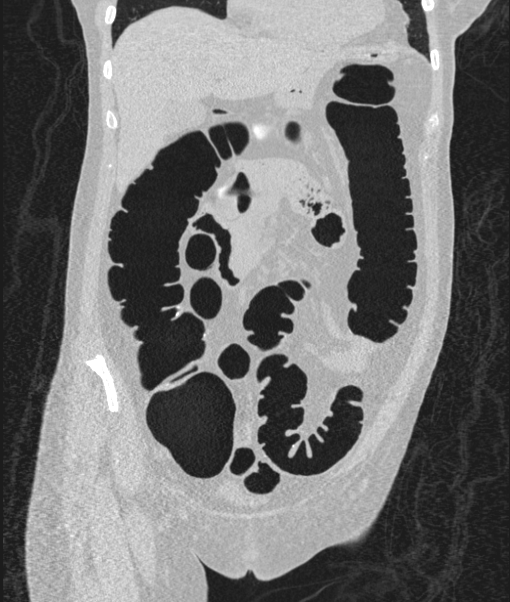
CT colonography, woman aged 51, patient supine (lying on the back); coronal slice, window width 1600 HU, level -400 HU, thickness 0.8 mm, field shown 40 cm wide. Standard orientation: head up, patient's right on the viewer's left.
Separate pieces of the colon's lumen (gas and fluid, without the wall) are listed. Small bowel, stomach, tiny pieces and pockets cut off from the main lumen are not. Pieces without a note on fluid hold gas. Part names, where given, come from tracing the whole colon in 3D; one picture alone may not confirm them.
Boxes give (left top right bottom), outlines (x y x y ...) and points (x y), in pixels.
Colon lumen: 8 pieces.
1. Colon, on the patient's right: outline (199 131 219 165 212 183 193 196 196 210 177 241 178 278 162 285 179 285 182 298 159 310 174 308 171 321 184 313 199 319 204 346 198 357 148 389 142 382 139 326 122 318 127 300 115 299 109 285 110 269 124 267 111 257 109 233 116 213 129 211 122 205 129 186 154 168 161 149); 5.0 cm wide.
2. Colon, on the patient's right: (147 373 234 477); 5.8 cm wide.
3. Colon, near the midline: (209 124 247 158); 1.5 cm wide.
4. Colon, near the midline: outline (288 281 296 282 303 290 299 299 294 299 286 293 285 296 293 309 289 313 284 311 279 313 282 318 290 319 292 329 290 332 278 330 277 335 282 337 277 343 265 349 248 339 255 333 252 329 245 328 244 315 251 301 263 289 278 287 280 283); 2.6 cm wide.
5. Colon, on the patient's left: outline (273 355 286 357 281 366 295 364 306 380 304 395 289 406 301 407 302 420 283 432 298 435 289 459 302 441 305 456 313 457 310 436 325 441 317 430 329 430 323 422 333 416 339 390 352 386 361 392 359 400 345 401 360 407 357 437 323 471 282 469 258 440 268 420 259 415 258 404 272 379 259 380 257 374); 2.7 cm wide.
6. Colon, on the patient's left: (287 123 297 138); 0.9 cm wide.
7. Colon, on the patient's left: outline (330 102 373 109 387 105 396 115 396 137 401 141 405 170 400 178 408 181 409 195 404 198 411 201 411 210 404 214 411 215 412 226 404 229 413 231 416 243 414 257 406 261 415 263 416 268 414 284 405 286 411 291 411 299 401 306 406 312 404 319 399 323 389 318 396 331 382 341 354 333 349 326 349 312 356 312 358 306 349 298 348 284 353 273 361 269 358 261 364 256 354 225 350 160 327 119); 4.3 cm wide.
8. Colon, on the patient's left: (333 65 393 103); 2.9 cm wide.